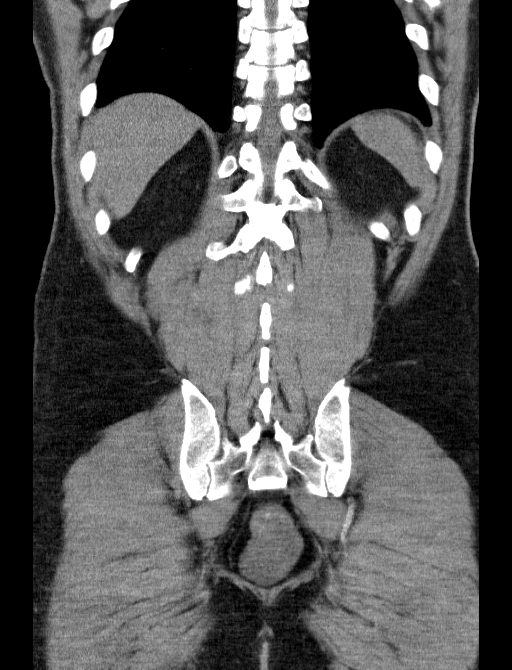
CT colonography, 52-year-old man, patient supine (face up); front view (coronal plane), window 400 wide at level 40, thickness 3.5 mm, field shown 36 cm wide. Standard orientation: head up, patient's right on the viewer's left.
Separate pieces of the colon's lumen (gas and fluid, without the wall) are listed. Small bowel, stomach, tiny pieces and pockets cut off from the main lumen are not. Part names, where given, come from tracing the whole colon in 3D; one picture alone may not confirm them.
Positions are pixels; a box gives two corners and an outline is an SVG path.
One piece of colon lumen.
1. Rectum, near the midline: x1=242 y1=510 x2=301 y2=587; 3.1 cm wide; fluid-filled, almost no gas, untagged (40 HU).